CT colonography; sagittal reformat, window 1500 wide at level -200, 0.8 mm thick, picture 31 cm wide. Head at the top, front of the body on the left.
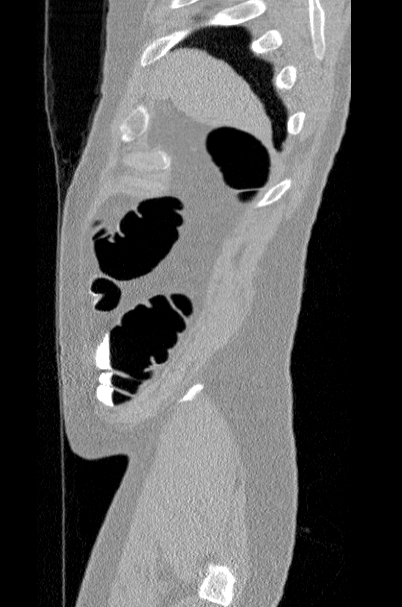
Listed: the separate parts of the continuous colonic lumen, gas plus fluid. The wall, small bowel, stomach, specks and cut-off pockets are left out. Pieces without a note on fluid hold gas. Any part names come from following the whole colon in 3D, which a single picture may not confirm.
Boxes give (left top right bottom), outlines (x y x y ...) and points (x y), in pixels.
The fluid lies against the front wall of the bowel, so the patient is prone.
The plane lies 15 cm right of the midline. 6 separate pieces of colon lumen.
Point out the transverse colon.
Outline (163 197 177 199 181 207 173 209 181 223 175 226 177 238 163 258 149 271 128 280 115 279 103 272 96 255 95 235 103 229 97 239 108 236 106 239 114 243 116 233 124 238 120 228 124 217 133 212 142 218 138 211 140 203), 3.5 cm wide.
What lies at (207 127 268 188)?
Hepatic flexure running into the ascending colon, 3.7 cm wide.
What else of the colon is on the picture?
Ascending colon, outline (157 295 166 299 184 323 184 328 175 333 175 342 166 348 165 360 158 363 150 355 150 364 142 369 143 373 149 373 146 379 134 378 116 367 112 369 114 378 116 375 140 382 134 392 121 385 101 385 99 377 105 370 96 364 95 356 104 334 121 326 124 315 138 305 152 308 150 299), 3.7 cm wide, about 15% fluid, tagged (990 HU), up to 15 mm deep, fluid at (95 333 113 385).
Cecum near the ascending colon, outline (98 389 111 389 115 392 118 392 122 395 129 397 121 402 109 405 103 402 97 396), 1.2 cm wide, 65% of it is fluid, contrast-tagged, about 1140 HU, up to 13 mm deep, fluid at (97 389 113 405).
Ascending colon, outline (174 294 183 295 189 300 191 308 189 314 184 314 175 305 171 297), 1.1 cm wide.
Ascending colon near the hepatic flexure, (240 191 255 199), 0.6 cm wide.